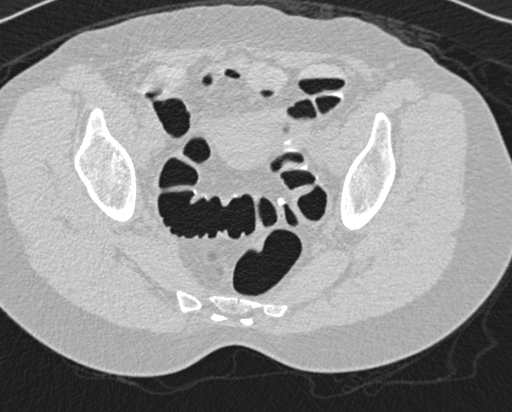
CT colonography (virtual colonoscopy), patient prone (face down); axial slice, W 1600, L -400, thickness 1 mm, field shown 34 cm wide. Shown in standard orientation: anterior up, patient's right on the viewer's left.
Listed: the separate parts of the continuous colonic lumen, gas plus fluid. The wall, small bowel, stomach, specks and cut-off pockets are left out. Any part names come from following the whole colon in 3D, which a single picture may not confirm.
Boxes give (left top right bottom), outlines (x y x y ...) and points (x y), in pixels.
Height: about 11 cm below the iliac crests. The open lumen of the colon shows in 11 places.
Sigmoid colon, on the patient's right, at (158 192 254 237): 2.1 cm wide, gas-filled, no fluid. Sigmoid colon, on the patient's right, at (160 159 197 187): 1.6 cm wide, gas only. Sigmoid colon, on the patient's right, at (184 139 209 161): 1.4 cm wide, gas only. Rectum near the sigmoid colon, near the midline, at outline (276 230 290 232 298 238 298 256 287 271 266 290 257 294 238 291 233 282 238 261 249 251 260 253 267 237): 2.6 cm wide, gas only. Sigmoid colon, near the midline, at (259 198 276 225): 1.0 cm wide, gas-filled, no fluid. Sigmoid colon, near the midline, at (272 154 302 170): 0.5 cm wide, filled with gas. Sigmoid colon, near the midline, at outline (291 171 309 173 314 179 312 182 306 182 290 188 281 175 284 172): 1.0 cm wide, no fluid. Sigmoid colon, near the midline, at (284 205 296 224): 0.6 cm wide, gas-filled, no fluid. Sigmoid colon, near the midline, at (288 100 315 117): 1.0 cm wide, no fluid. Sigmoid colon, on the patient's left, at (298 187 325 219): 1.6 cm wide, filled with gas. Sigmoid colon, on the patient's left, at (316 97 339 112): 0.8 cm wide, gas-filled; some tagged residue lies along the wall.